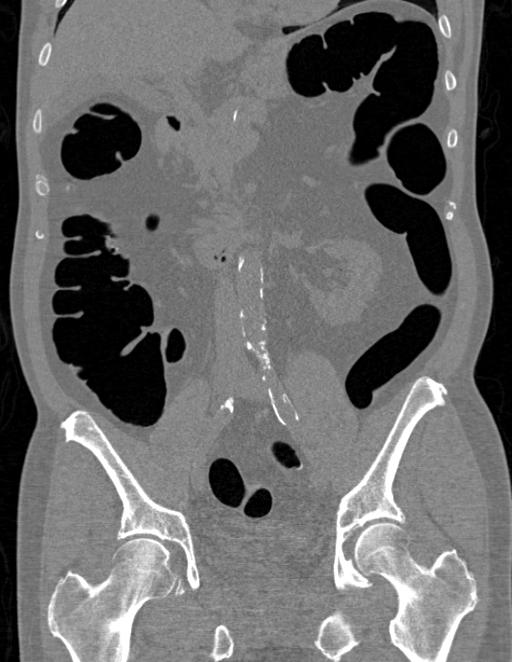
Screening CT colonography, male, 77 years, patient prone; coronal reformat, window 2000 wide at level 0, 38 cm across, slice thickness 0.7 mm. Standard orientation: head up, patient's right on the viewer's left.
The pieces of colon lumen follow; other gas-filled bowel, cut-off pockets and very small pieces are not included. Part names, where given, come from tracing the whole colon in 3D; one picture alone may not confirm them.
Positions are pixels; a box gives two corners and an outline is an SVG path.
10 separate pieces of colon lumen.
Colonic loop, on the patient's right, at outline M86 215L105 224V248L127 260V273L109 278L128 281L124 291L141 287L151 301V324L141 325L119 355H128L148 332L159 335L165 394L152 424L123 421L107 408L80 377L83 368L60 358L53 339L58 318L84 314L55 312L57 291L82 287L57 284V266L66 258L102 252L65 251L66 242L83 237L66 236L64 221Z: 4.7 cm wide, no fluid. Colonic loop, on the patient's right, at x1=61 y1=104 x2=140 y2=178: 3.5 cm wide, no fluid. Colonic loop, on the patient's right, at x1=147 y1=217 x2=157 y2=229: 0.7 cm wide, filled with gas. Colonic loop, near the midline, at x1=209 y1=459 x2=243 y2=506: 2.3 cm wide, gas only. Colonic loop, near the midline, at x1=245 y1=489 x2=271 y2=517: 1.6 cm wide, gas only. Colonic loop, on the patient's left, at outline M276 443L286 444L289 446L298 460L299 464L288 467L283 462H281L275 454L276 452L274 450V446Z: 1.2 cm wide, filled with gas. Colonic loop, on the patient's left, at outline M371 12L388 14L397 23L409 20L430 28L436 44L437 68L425 109L416 117L393 125L375 149V156L354 162L351 153L356 140L355 114L369 95L381 94L373 86L374 79L397 45L381 53L366 74L360 71L358 78L352 77L346 90H332L322 81L324 91L311 96L294 90L287 59L295 44L313 35L321 38L326 50L324 35L329 28L346 20L353 25L356 15Z: 4.1 cm wide, gas only. Colonic loop, on the patient's left, at outline M421 305L433 306L439 313L432 338L408 365L371 390V399L365 407H357L346 389L352 367L368 349L398 329Z: 2.8 cm wide, gas-filled, no fluid. Colonic loop, on the patient's left, at outline M374 184L390 185L435 211L450 260L449 279L442 291L433 292L421 279L407 241L408 233L387 228L374 215L366 198V190Z: 2.8 cm wide, gas-filled, no fluid. Colonic loop, on the patient's left, at x1=388 y1=124 x2=445 y2=193: 3.9 cm wide, gas-filled, no fluid.